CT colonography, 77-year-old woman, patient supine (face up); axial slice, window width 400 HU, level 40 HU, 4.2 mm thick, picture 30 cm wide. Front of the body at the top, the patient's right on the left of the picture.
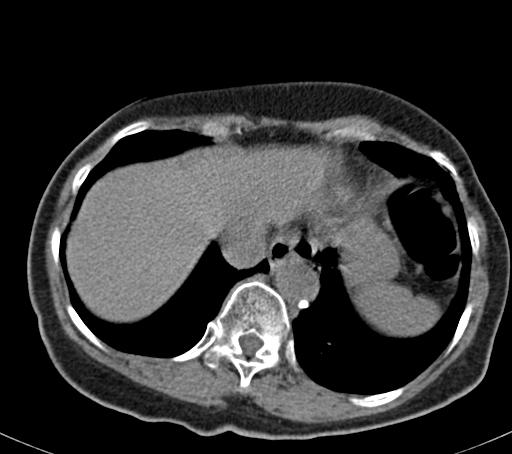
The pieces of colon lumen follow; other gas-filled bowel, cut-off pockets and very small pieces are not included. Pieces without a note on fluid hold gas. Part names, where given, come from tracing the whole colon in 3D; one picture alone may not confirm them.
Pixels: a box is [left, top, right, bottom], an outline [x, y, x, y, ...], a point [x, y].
The slice lies about 19 cm above the top of the iliac crests. Colon lumen: 2 pieces.
1. Splenic flexure, on the patient's left: [394, 193, 452, 259]; 2.5 cm wide.
2. Splenic flexure, on the patient's left: [430, 260, 454, 275]; 0.8 cm wide.